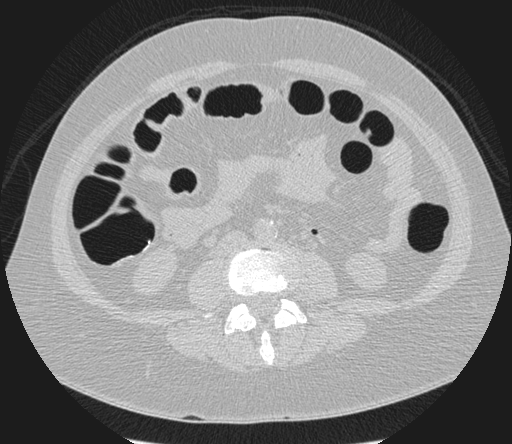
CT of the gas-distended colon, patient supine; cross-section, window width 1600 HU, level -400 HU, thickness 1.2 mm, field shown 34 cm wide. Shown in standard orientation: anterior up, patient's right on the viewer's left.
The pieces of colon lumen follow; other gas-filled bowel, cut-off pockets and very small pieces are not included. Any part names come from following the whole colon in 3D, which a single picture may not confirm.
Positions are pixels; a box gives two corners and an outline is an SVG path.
Level: about 4 cm above the iliac crests. The open lumen of the colon shows in 5 places.
1. Ascending colon, on the patient's right: x1=73 y1=176 x2=119 y2=227; 2.4 cm wide; no fluid.
2. Ascending colon, on the patient's right: outline M124 198L132 200L130 206L146 222L152 224L153 236L151 239L149 237L147 243L136 253L127 254L109 264L97 262L87 253L81 234L99 226L111 215L132 212L130 207L121 205Z; 2.8 cm wide; filled with gas.
3. Ascending colon, on the patient's right: x1=95 y1=164 x2=123 y2=178; 0.8 cm wide; gas only.
4. Ascending colon near the cecum, on the patient's right: x1=110 y1=147 x2=129 y2=161; 0.9 cm wide; no fluid.
5. Descending colon, on the patient's left: x1=408 y1=204 x2=448 y2=251; 2.3 cm wide; filled with gas.